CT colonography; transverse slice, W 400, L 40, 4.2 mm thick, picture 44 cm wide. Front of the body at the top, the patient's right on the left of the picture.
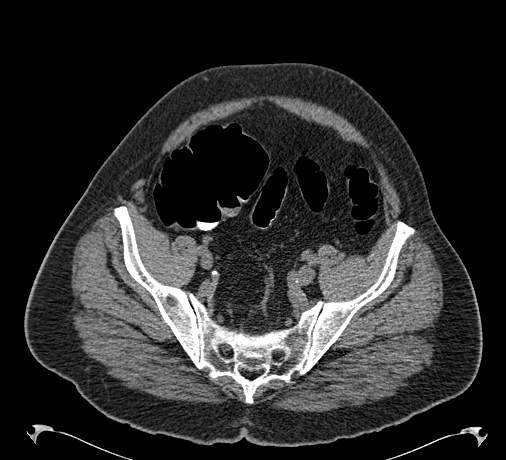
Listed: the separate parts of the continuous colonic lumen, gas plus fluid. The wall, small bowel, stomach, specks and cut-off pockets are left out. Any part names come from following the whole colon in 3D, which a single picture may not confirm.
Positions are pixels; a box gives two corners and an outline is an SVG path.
The fluid lies against the back wall of the bowel, so the patient is supine (lying on the back).
Level: about 8 cm below the top of the iliac crests. 5 separate pieces of colon lumen.
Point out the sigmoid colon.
Near the midline, outline M279 170H282L285 174V179L282 183L283 192L278 206L272 211L273 216L266 221V224L261 225L254 220L256 207L262 197L263 188L267 184L269 178L274 177L278 179Z, 1.7 cm wide, filled with gas; on the patient's left, x1=299 y1=162 x2=326 y2=210, 1.9 cm wide, gas only; sigmoid colon near the descending colon, on the patient's left, x1=350 y1=169 x2=375 y2=218, 1.6 cm wide, filled with gas.
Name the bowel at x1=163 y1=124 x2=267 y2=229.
Cecum, 5.5 cm wide, a little fluid, contrast-tagged, about 450 HU, up to 10 mm deep, fluid at x1=196 y1=218 x2=217 y2=229.
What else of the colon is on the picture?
Cecum near the ascending colon, on the patient's right, outline M157 186L159 187L172 219V221L169 223L165 222L158 209L155 196Z, 0.8 cm wide, gas-filled, no fluid.